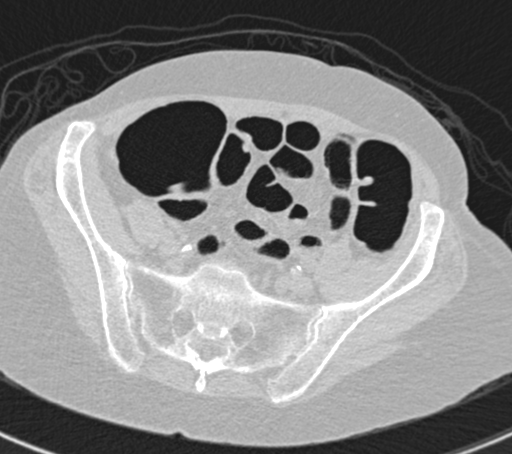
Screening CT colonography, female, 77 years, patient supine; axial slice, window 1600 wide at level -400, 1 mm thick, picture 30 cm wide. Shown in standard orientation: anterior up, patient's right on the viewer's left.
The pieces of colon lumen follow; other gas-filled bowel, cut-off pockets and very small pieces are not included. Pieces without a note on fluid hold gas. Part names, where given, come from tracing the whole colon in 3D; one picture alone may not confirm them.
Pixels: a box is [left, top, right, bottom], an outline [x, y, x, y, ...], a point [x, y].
The slice lies about 5 cm below the iliac crests. The open lumen of the colon shows in 3 places.
| Part | Side | Place | Width |
| --- | --- | --- | --- |
| cecum | on the patient's right | [117, 102, 225, 195] | 4.5 cm |
| sigmoid colon | near the midline | [199, 236, 217, 252] | 0.8 cm |
| sigmoid colon near the descending colon | on the patient's left | [354, 141, 410, 250] | 2.4 cm |
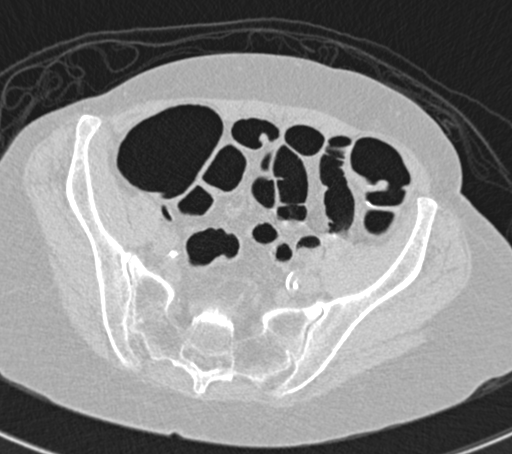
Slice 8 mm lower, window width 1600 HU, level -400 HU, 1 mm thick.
4 separate pieces of colon lumen.
| Part | Side | Place | Width |
| --- | --- | --- | --- |
| cecum | on the patient's right | [118, 105, 222, 197] | 4.4 cm |
| sigmoid colon | near the midline | [187, 229, 238, 263] | 1.8 cm |
| sigmoid colon near the descending colon | on the patient's left | outline [363, 138, 376, 139, 388, 145, 400, 157, 409, 176, 408, 183, 400, 187, 404, 192, 400, 202, 375, 204, 367, 198, 369, 193, 387, 191, 389, 182, 380, 178, 373, 183, 353, 168, 351, 154, 356, 142] | 2.2 cm |
| junction of the sigmoid and descending colon | on the patient's left | [365, 211, 392, 232] | 1.3 cm |
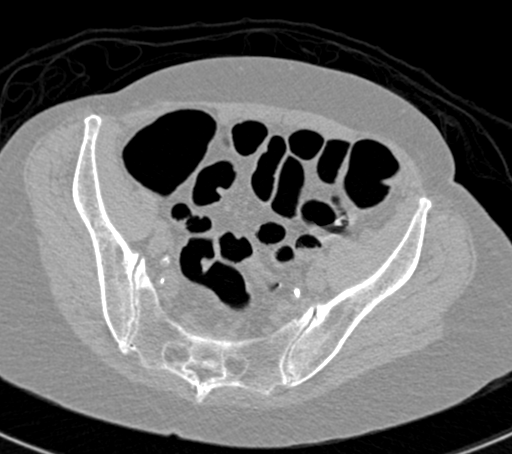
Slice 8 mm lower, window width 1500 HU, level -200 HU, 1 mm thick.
4 separate pieces of colon lumen.
| Part | Side | Place | Width |
| --- | --- | --- | --- |
| cecum | on the patient's right | [123, 110, 215, 194] | 3.8 cm |
| sigmoid colon | near the midline | outline [194, 239, 203, 239, 211, 243, 213, 256, 202, 256, 199, 260, 201, 274, 204, 275, 216, 262, 235, 270, 241, 276, 244, 291, 248, 297, 245, 302, 232, 305, 222, 300, 207, 285, 192, 280, 184, 274, 180, 262, 181, 253, 189, 241] | 1.8 cm |
| sigmoid colon | near the midline | [220, 233, 251, 261] | 1.2 cm |
| sigmoid colon | on the patient's left | [345, 140, 397, 207] | 2.4 cm |